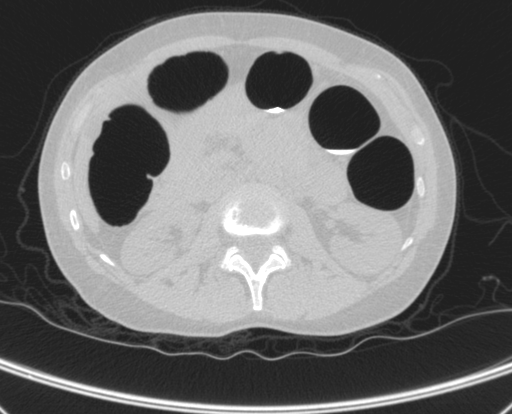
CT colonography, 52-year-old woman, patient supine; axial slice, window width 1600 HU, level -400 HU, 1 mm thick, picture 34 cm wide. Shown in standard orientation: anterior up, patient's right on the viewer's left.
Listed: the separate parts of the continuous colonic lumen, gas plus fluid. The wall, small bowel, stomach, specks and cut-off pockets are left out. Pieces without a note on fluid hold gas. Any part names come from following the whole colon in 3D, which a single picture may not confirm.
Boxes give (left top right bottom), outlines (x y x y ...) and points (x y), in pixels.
Level: about 8 cm above the iliac crests. The open lumen of the colon shows in 5 places.
Right colic (hepatic) flexure running into the ascending colon, on the patient's right, at (89 106 168 225): 4.3 cm wide. Cecum, on the patient's right, at (149 52 227 110): 3.5 cm wide. Transverse colon, near the midline, at (246 52 311 112): 3.6 cm wide, under 5% fluid, tagged (1430 HU), up to 5 mm deep, fluid at (265 106 283 112). Transverse colon near the splenic flexure, on the patient's left, at (309 86 379 153): 4.2 cm wide, about 5% fluid, contrast-tagged, about 640 HU, up to 4 mm deep, fluid at (325 148 352 153). Descending colon, on the patient's left, at (348 137 412 209): 4.2 cm wide.